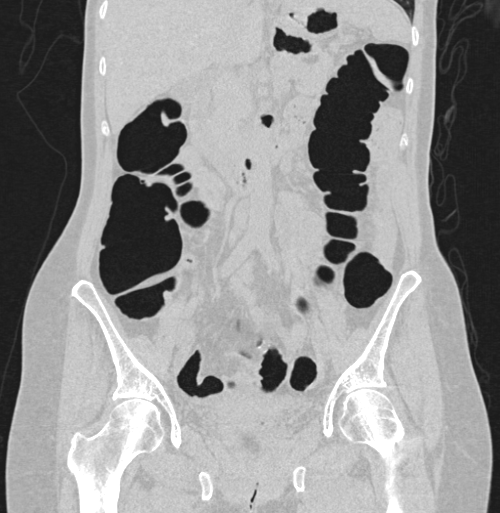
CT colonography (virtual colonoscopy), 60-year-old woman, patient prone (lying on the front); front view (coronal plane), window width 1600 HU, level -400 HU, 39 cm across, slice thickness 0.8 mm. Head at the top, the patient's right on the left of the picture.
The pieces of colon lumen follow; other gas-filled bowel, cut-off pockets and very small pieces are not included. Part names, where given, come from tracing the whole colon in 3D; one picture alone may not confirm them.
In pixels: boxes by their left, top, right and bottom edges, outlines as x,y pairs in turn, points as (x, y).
15 separate pieces of colon lumen.
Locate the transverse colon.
On the patient's right, (l=159, t=165, r=182, b=174), 0.7 cm wide, gas only; on the patient's right, (l=175, t=173, r=189, b=182), 0.6 cm wide, no fluid; on the patient's right, (l=177, t=183, r=190, b=195), 0.7 cm wide, gas-filled, no fluid; on the patient's right, (l=181, t=201, r=207, b=225), 1.8 cm wide, gas only; on the patient's left, outline (358,50,375,79,386,88,387,96,377,101,378,108,371,113,368,136,358,139,367,148,368,162,364,170,351,172,365,177,358,185,366,185,367,190,363,208,351,211,331,208,325,202,331,191,322,190,314,179,320,169,310,160,309,141,316,129,314,119,321,97,329,93,327,84,339,77,338,71,348,64,347,57), 4.1 cm wide, filled with gas; on the patient's left, (l=318, t=266, r=332, b=282), 1.1 cm wide, gas only; on the patient's left, (l=325, t=240, r=354, b=262), 1.7 cm wide, filled with gas; on the patient's left, (l=326, t=213, r=356, b=238), 1.8 cm wide, gas only.
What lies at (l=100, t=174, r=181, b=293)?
Upper cecum or lowest ascending colon, 5.3 cm wide, gas only.
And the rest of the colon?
Cecum, on the patient's right, outline (170,277,174,280,173,287,171,289,165,289,161,293,163,303,151,315,145,315,139,318,129,316,123,312,115,302,118,297,152,287), 2.1 cm wide, filled with gas.
Hepatic flexure, on the patient's right, (l=117, t=99, r=186, b=172), 4.0 cm wide, gas-filled, no fluid.
Sigmoid colon, near the midline, (l=260, t=350, r=286, b=390), 1.9 cm wide, filled with gas.
Sigmoid colon, on the patient's left, (l=290, t=357, r=315, b=390), 1.7 cm wide, gas only.
Sigmoid-descending junction, on the patient's left, (l=344, t=253, r=391, b=307), 3.3 cm wide, filled with gas.
Left colic (splenic) flexure, on the patient's left, outline (368,44,396,45,407,52,406,67,400,81,401,88,397,89,395,85,398,83,379,69,375,58,365,49,365,46), 2.3 cm wide, gas-filled, no fluid.